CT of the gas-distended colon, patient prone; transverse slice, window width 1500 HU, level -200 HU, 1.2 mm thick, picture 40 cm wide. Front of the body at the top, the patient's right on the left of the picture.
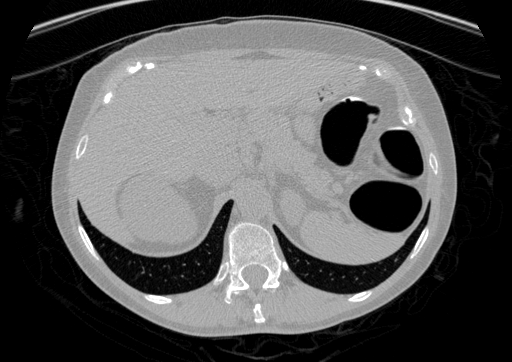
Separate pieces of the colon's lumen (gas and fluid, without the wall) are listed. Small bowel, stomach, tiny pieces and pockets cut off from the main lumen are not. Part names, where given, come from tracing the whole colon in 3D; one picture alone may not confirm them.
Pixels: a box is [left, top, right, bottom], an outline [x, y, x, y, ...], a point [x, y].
Level: about 15 cm above the iliac crests. 3 separate pieces of colon lumen.
1. Transverse colon, on the patient's left: outline [351, 96, 361, 98, 363, 103, 375, 107, 378, 111, 366, 115, 365, 128, 354, 154, 349, 163, 343, 165, 333, 161, 325, 153, 321, 128, 325, 115, 340, 103, 345, 103, 344, 99]; 3.2 cm wide; under 5% fluid, contrast-tagged, about 470 HU, up to 5 mm deep, fluid at [345, 96, 362, 101].
2. Descending colon near the left colic (splenic) flexure, on the patient's left: [350, 181, 421, 231]; 3.8 cm wide; no fluid.
3. Left colic (splenic) flexure, on the patient's left: [380, 131, 422, 175]; 2.5 cm wide; gas, with bright residue at its wall.
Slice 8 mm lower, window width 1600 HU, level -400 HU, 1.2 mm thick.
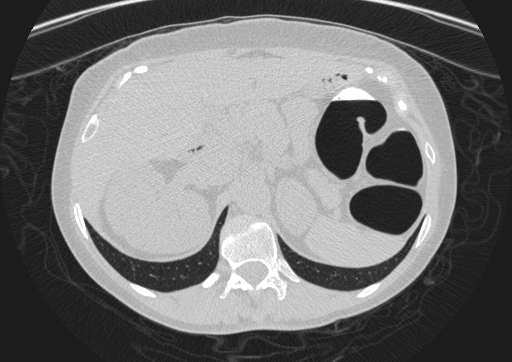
3 separate pieces of colon lumen.
1. Transverse colon, on the patient's left: outline [347, 88, 360, 89, 374, 97, 385, 111, 385, 120, 375, 131, 368, 132, 366, 119, 362, 115, 355, 118, 361, 133, 361, 153, 354, 172, 341, 178, 322, 161, 316, 147, 316, 134, 332, 99]; 3.5 cm wide; about 10% fluid, tagged bright, near 970 HU, up to 11 mm deep, fluid at [332, 88, 375, 101].
2. Descending colon near the left colic (splenic) flexure, on the patient's left: [350, 186, 421, 233]; 3.6 cm wide; gas-filled, no fluid.
3. Left colic (splenic) flexure running into the transverse colon, on the patient's left: [366, 132, 421, 184]; 3.3 cm wide; gas-filled, no fluid.
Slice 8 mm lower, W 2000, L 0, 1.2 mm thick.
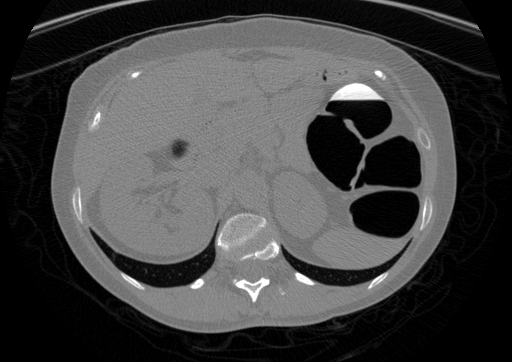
3 separate pieces of colon lumen.
1. Transverse colon, on the patient's left: outline [352, 83, 364, 84, 382, 97, 391, 117, 382, 131, 367, 138, 352, 119, 342, 118, 344, 126, 363, 145, 348, 183, 350, 188, 346, 190, 318, 168, 308, 148, 307, 133, 318, 115, 336, 115, 326, 110, 331, 97]; 3.8 cm wide; 15% of it is fluid, contrast-tagged, about 940 HU, up to 15 mm deep, fluid at [331, 83, 383, 101].
2. Descending colon, on the patient's left: [350, 191, 418, 236]; 3.5 cm wide; gas only.
3. Transverse colon near the left colic (splenic) flexure, on the patient's left: [355, 136, 420, 187]; 3.7 cm wide; gas only.